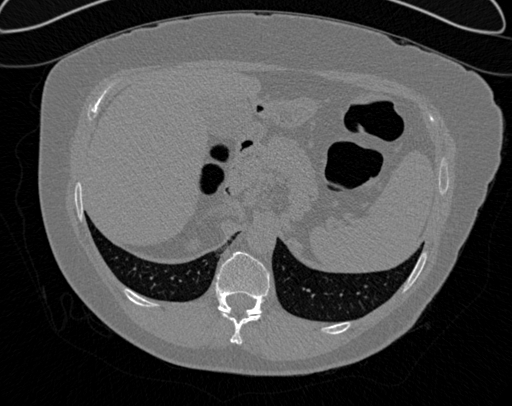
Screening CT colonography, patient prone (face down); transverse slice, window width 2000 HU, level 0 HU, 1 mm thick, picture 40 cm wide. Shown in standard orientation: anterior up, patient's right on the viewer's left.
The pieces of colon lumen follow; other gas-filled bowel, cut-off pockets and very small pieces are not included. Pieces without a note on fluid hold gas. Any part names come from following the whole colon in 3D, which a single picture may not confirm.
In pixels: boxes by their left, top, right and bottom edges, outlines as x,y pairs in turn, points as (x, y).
The slice lies about 16 cm above the iliac crests. 4 separate pieces of colon lumen.
Transverse colon near the hepatic flexure, on the patient's right, at (l=201, t=164, r=223, b=193): 1.6 cm wide. Transverse colon near the hepatic flexure, near the midline, at (l=211, t=146, r=227, b=160): 1.1 cm wide. Descending colon near the left colic (splenic) flexure, on the patient's left, at (l=325, t=142, r=382, b=187): 3.2 cm wide. Transverse colon near the left colic (splenic) flexure, on the patient's left, at (l=344, t=102, r=403, b=140): 2.6 cm wide.